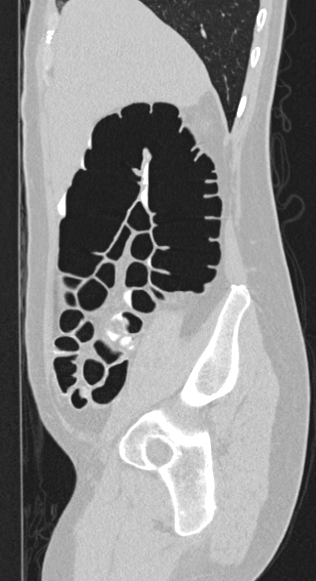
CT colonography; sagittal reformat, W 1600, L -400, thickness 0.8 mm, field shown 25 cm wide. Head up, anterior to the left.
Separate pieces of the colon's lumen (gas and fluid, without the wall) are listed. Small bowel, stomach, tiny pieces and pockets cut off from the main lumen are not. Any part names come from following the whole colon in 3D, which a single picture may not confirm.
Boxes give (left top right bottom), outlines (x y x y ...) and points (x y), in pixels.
The fluid lies against the anterior wall of the bowel, so the patient is prone.
The plane lies 8 cm right of the midline. 4 separate pieces of colon lumen.
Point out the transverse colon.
Stretch from the transverse colon to the cecum-ascending junction, outline (158 102 177 109 177 131 187 129 194 140 189 150 198 150 192 160 204 154 213 164 216 177 203 181 215 182 217 190 202 197 217 197 221 204 218 216 203 216 219 220 218 235 207 238 218 243 217 263 206 265 214 276 199 292 168 291 152 282 152 272 171 273 152 264 156 250 170 246 158 245 153 235 157 213 149 207 149 184 143 183 146 165 149 182 152 159 147 147 139 169 130 168 140 177 138 193 108 246 91 252 102 257 93 272 83 277 60 270 60 223 66 215 57 204 75 174 87 169 94 128 107 116 120 119 133 103 146 103 151 114), 4.8 cm wide, under 5% fluid, tagged (540 HU), up to 8 mm deep, fluid at (143 174 148 184) and (57 194 66 214); (64 278 79 286), 0.6 cm wide, no fluid.
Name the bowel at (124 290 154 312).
Cecum, 1.5 cm wide, fluid fills about 20%, contrast-tagged, about 440 HU, up to 6 mm deep, fluid at (124 290 131 305).
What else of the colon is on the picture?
Ascending colon, (139 189 147 205), 0.6 cm wide, fluid-filled, almost no gas, tagged (560 HU).